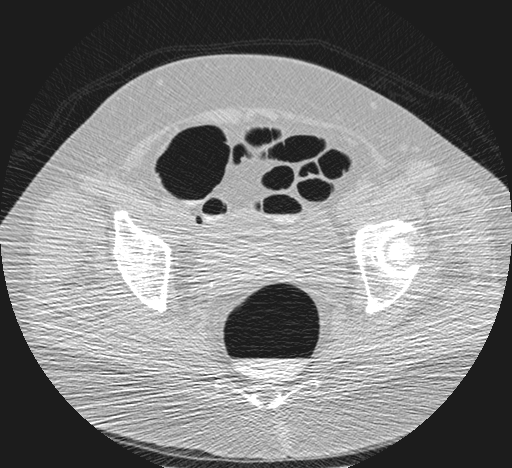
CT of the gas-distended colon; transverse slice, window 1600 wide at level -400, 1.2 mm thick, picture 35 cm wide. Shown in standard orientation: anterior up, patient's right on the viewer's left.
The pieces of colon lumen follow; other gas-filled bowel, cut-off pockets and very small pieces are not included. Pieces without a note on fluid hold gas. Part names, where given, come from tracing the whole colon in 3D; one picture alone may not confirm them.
Positions are pixels; a box gives two corners and an outline is an SVG path.
The fluid lies against the posterior wall of the bowel, so the patient is supine (lying on the back).
Level: about 12 cm below the iliac crests. Colon lumen: 2 pieces.
1. Colonic loop, on the patient's right: x1=156 y1=126 x2=229 y2=204; 4.1 cm wide; under 5% fluid, tagged (220 HU), up to 4 mm deep, fluid at x1=185 y1=199 x2=198 y2=204.
2. Colonic loop, near the midline: x1=224 y1=284 x2=318 y2=382; 5.8 cm wide; fluid fills about 20%, contrast-tagged, about 310 HU, up to 18 mm deep, fluid at x1=230 y1=356 x2=311 y2=382.